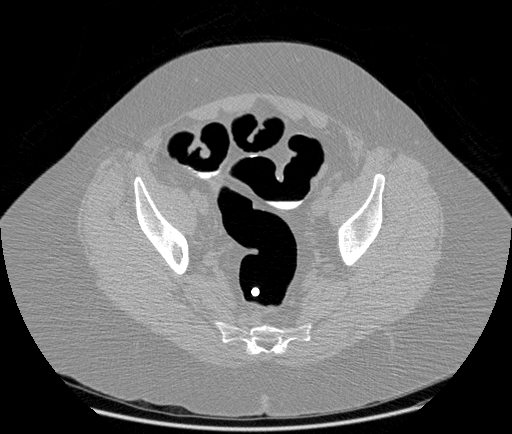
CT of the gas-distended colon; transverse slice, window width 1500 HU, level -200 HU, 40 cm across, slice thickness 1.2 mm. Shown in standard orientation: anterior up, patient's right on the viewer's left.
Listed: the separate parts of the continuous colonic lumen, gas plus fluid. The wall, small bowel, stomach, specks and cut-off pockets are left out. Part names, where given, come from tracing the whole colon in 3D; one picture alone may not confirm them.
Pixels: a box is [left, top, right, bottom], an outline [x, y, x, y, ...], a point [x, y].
The fluid lies against the back wall of the bowel, so the patient is supine (face up).
Height: about 9 cm below the top of the iliac crests. 2 separate pieces of colon lumen.
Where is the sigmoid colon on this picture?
On the patient's left, outline [296, 135, 316, 140, 323, 155, 316, 173, 308, 181, 307, 192, 296, 206, 280, 208, 272, 205, 247, 183, 232, 175, 232, 168, 241, 160, 263, 157, 273, 163, 275, 179, 282, 183, 285, 167, 298, 154, 289, 147, 289, 140], 2.4 cm wide, about 5% fluid, tagged bright, near 810 HU, up to 8 mm deep, fluid at [267, 199, 301, 208].
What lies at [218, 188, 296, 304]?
Rectum near the sigmoid colon, 3.7 cm wide, gas-filled; some tagged residue lies along the wall.
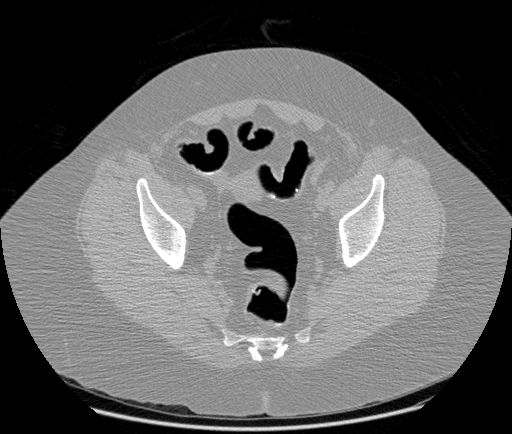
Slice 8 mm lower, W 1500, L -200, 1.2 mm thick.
The open lumen of the colon shows in 3 places.
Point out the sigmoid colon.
On the patient's left, outline [301, 141, 306, 146, 306, 153, 309, 159, 308, 163, 299, 179, 299, 183, 294, 187, 291, 195, 279, 196, 276, 192, 265, 188, 260, 177, 260, 168, 262, 166, 268, 167, 272, 177, 278, 183, 281, 183, 286, 166, 295, 149, 295, 143], 1.4 cm wide, gas, with bright residue at its wall.
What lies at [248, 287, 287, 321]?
Rectum, 2.1 cm wide, gas-filled, no fluid.
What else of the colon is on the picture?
Upper rectum or lowest sigmoid colon, near the midline, outline [235, 204, 277, 222, 287, 231, 296, 254, 292, 287, 279, 271, 246, 265, 247, 256, 261, 252, 263, 247, 246, 244, 231, 229, 228, 213], 2.6 cm wide, gas only.
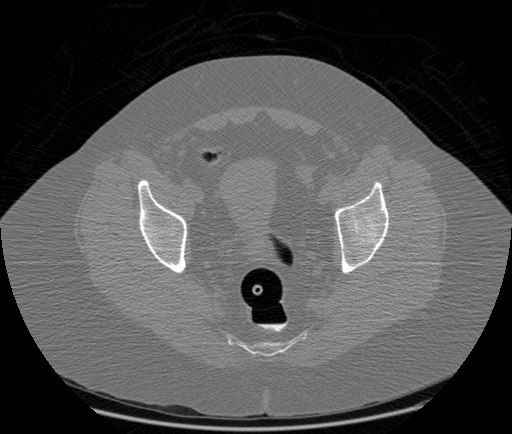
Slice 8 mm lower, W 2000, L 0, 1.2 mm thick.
The open lumen of the colon shows in 2 places.
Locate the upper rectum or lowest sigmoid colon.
[280, 248, 291, 262], 0.6 cm wide, gas-filled, no fluid.
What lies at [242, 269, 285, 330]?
Rectum, 3.0 cm wide, fluid fills about 10%, tagged bright, near 700 HU, up to 8 mm deep, fluid at [257, 321, 285, 330].